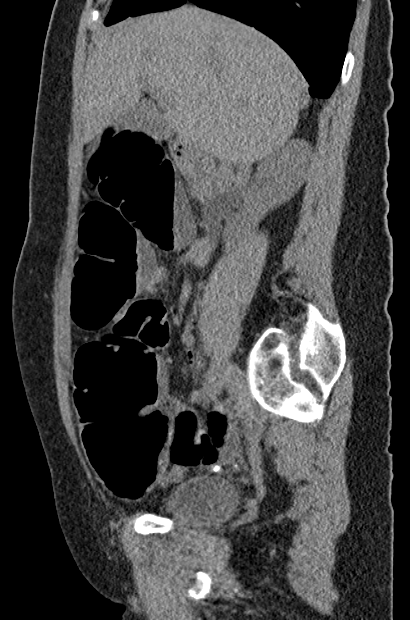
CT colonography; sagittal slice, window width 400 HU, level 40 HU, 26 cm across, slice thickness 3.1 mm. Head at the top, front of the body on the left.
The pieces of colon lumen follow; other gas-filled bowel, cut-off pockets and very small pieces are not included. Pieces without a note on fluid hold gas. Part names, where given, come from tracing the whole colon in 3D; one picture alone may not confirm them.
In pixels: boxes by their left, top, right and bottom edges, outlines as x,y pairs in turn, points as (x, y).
The fluid lies against the posterior wall of the bowel, so the patient is supine (lying on the back).
The plane lies 5 cm right of the midline. Colon lumen: 3 pieces.
1. Transverse colon: outline (109,209,115,210,134,233,132,263,136,267,132,272,151,276,142,278,139,281,145,286,127,296,104,323,84,327,72,314,76,265,83,256,93,257,97,263,117,264,119,260,92,253,88,251,89,245,80,244,81,220,85,215); 3.2 cm wide; a little fluid, untagged (40 HU), up to 12 mm deep, fluid at (l=133, t=273, r=151, b=290).
2. Cecum: outline (112,338,137,343,144,356,153,354,154,377,170,379,171,394,178,398,148,401,130,416,142,421,157,412,165,419,152,481,134,495,115,491,92,463,83,433,103,421,84,418,75,399,76,392,86,395,91,390,89,386,76,385,78,351,89,343,98,343,117,354,125,343,111,341); 4.0 cm wide; fluid fills about 5%, untagged (20 HU), up to 16 mm deep, fluid at (l=154, t=378, r=178, b=401).
3. Hepatic flexure running into the ascending colon: outline (123,132,123,141,133,133,148,138,152,142,150,147,158,146,162,151,155,166,161,168,167,161,178,172,176,178,186,188,196,225,195,233,170,234,172,238,189,238,183,249,165,248,159,240,150,239,136,226,139,220,124,213,125,196,116,205,104,198,99,187,110,177,108,173,103,176,98,171,96,180,91,177,90,164,102,146); 3.5 cm wide; 20% of it is fluid, untagged (20 HU), up to 17 mm deep, fluid at (l=170, t=170, r=196, b=233) and (l=170, t=238, r=190, b=249).